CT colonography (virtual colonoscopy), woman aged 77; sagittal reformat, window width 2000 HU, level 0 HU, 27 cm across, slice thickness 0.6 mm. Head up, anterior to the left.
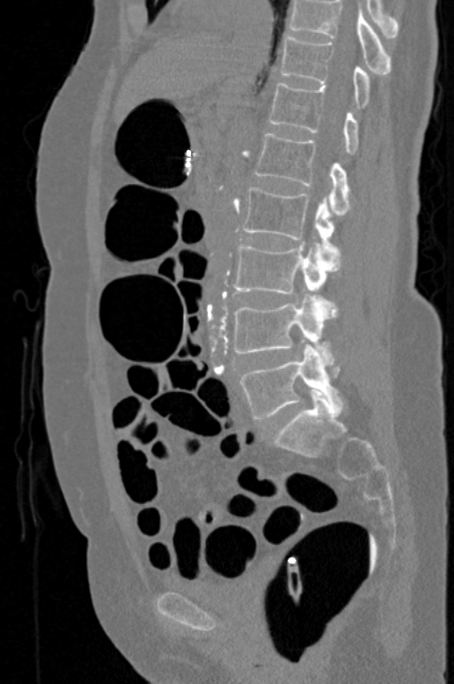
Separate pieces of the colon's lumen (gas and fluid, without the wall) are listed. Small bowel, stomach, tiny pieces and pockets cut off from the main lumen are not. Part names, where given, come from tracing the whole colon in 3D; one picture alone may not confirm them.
In pixels: boxes by their left, top, right and bottom edges, outlines as x,y pairs in turn, points as (x, y).
The fluid lies against the posterior wall of the bowel, so the patient is supine (lying on the back).
The plane lies in the midline. 8 separate pieces of colon lumen.
Transverse colon at (l=100, t=274, r=182, b=361): 4.8 cm wide, gas-filled, no fluid. Transverse colon at (l=106, t=186, r=177, b=260): 3.8 cm wide, gas only. Transverse colon near the right colic (hepatic) flexure at (l=116, t=101, r=189, b=187): 4.0 cm wide, gas-filled; some tagged residue lies along the wall. Sigmoid colon at (l=206, t=526, r=255, b=577): 2.5 cm wide, no fluid. Sigmoid colon at outline (249,467,253,468,256,471,255,477,258,481,264,481,265,479,266,481,271,483,274,487,273,493,271,495,259,495,258,493,253,492,252,490,244,488,240,484,238,479,241,472): 1.0 cm wide, gas only. Sigmoid colon at (l=264, t=507, r=298, b=544): 1.6 cm wide, no fluid. Rectum at outline (335,523,352,523,371,532,376,543,375,564,346,604,324,624,320,637,304,647,297,661,292,661,279,652,271,634,266,613,268,587,286,556,302,539) (without the non-lumen island at outline (291,555,296,555,299,558,298,561,303,580,304,589,301,595,300,604,298,606,294,605,285,589,284,579,286,577,286,573,284,564,286,558)): 4.1 cm wide, fluid fills about 5%, tagged bright, near 630 HU, up to 6 mm deep, fluid at (l=367, t=531, r=376, b=574). Sigmoid colon at (l=287, t=474, r=336, b=511): 1.7 cm wide, no fluid.